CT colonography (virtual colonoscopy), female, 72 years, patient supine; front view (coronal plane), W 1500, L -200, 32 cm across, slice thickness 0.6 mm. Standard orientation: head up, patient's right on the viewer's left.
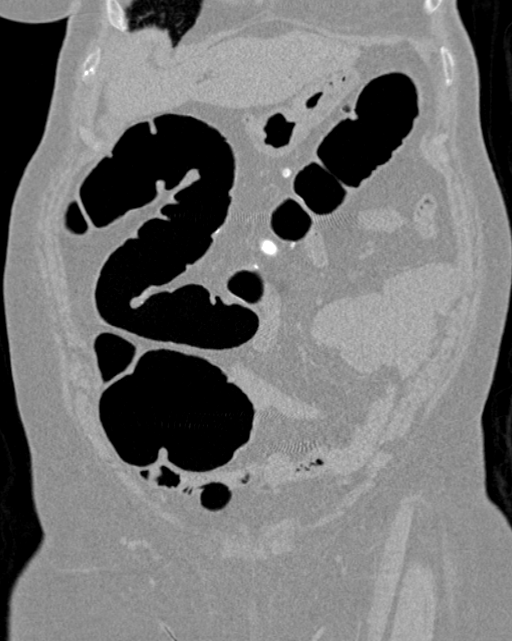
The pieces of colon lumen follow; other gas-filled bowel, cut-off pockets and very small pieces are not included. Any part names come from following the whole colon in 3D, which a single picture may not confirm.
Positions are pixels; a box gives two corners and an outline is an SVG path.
Colon lumen: 7 pieces.
1. Colon, on the patient's right: x1=67 y1=202 x2=86 y2=232; 1.0 cm wide; gas only.
2. Colon, on the patient's right: outline M168 114L190 116L224 138L233 160L229 202L203 254L167 282L149 284L128 305L136 310L154 294L200 285L212 306L218 297L223 305L247 308L257 317L255 332L237 346L145 337L109 323L98 309L97 284L109 257L128 239H138L147 221H169L163 207L177 205L175 194L201 175L190 168L171 188L156 179L151 200L98 227L81 187L99 162L112 158L128 129L147 123L156 134L154 120Z; 3.4 cm wide; filled with gas.
3. Colon, on the patient's right: x1=95 y1=333 x2=134 y2=380; 2.1 cm wide; filled with gas.
4. Colon, on the patient's right: x1=100 y1=349 x2=253 y2=470; 6.0 cm wide; gas-filled, no fluid.
5. Colon, near the midline: x1=228 y1=271 x2=261 y2=302; 1.6 cm wide; gas only.
6. Colon, near the midline: x1=272 y1=200 x2=310 y2=240; 2.1 cm wide; no fluid.
7. Colon, on the patient's left: outline M394 73L405 75L414 87L417 113L411 127L389 158L377 164L357 186L337 178L344 191L342 199L327 213H316L296 192L297 175L311 164L330 172L318 155L321 143L344 120L353 122L359 118L355 110L359 96L373 79Z; 3.6 cm wide; no fluid.